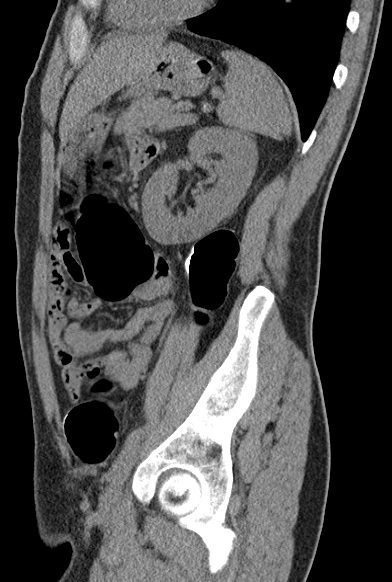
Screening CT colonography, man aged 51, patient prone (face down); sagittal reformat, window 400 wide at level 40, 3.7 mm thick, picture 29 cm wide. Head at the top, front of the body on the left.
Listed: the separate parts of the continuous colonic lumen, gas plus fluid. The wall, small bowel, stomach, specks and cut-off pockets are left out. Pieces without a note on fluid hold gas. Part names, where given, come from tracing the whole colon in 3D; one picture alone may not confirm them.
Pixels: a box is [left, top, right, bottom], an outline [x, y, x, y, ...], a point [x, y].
The plane lies 6 cm left of the midline. 4 separate pieces of colon lumen.
| Part | Place | Width | Content |
| --- | --- | --- | --- |
| sigmoid colon | [66, 404, 116, 459] | 3.4 cm | gas |
| transverse colon | [77, 205, 152, 298] | 4.6 cm | gas |
| transverse colon | [84, 199, 101, 208] | 0.6 cm | gas |
| descending colon near the sigmoid colon | [190, 231, 237, 307] | 2.9 cm | gas-filled; some tagged residue lies along the wall |